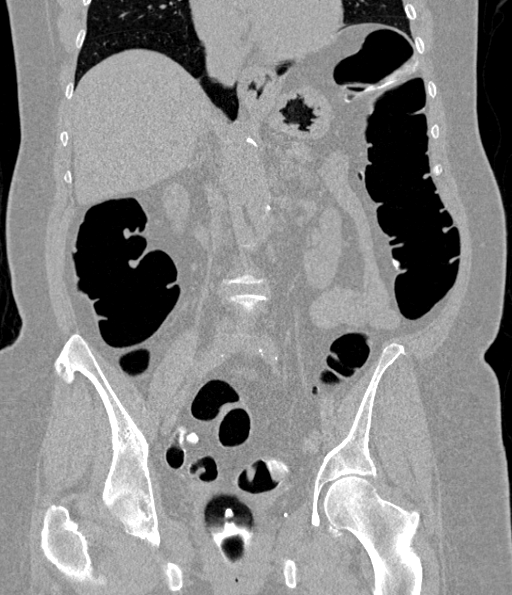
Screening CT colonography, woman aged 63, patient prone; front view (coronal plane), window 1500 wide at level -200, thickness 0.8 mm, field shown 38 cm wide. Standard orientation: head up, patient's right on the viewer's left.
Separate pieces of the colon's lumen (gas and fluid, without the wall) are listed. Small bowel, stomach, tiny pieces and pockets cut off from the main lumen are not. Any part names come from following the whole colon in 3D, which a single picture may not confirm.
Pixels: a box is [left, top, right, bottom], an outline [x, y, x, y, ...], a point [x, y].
Colon lumen: 11 pieces.
1. Stretch from the hepatic flexure to the upper cecum or lowest ascending colon, on the patient's right: outline [127, 198, 136, 200, 146, 219, 141, 230, 139, 226, 122, 229, 126, 240, 132, 236, 145, 240, 142, 252, 127, 260, 128, 266, 135, 269, 148, 253, 163, 252, 176, 271, 174, 281, 165, 287, 177, 285, 179, 292, 155, 331, 128, 346, 115, 347, 100, 331, 99, 322, 108, 319, 95, 309, 94, 304, 100, 299, 91, 299, 79, 288, 74, 254, 87, 211, 108, 200]; 4.9 cm wide; gas only.
2. Cecum, on the patient's right: [120, 350, 148, 373]; 1.6 cm wide; gas-filled, no fluid.
3. Sigmoid colon, on the patient's right: outline [211, 381, 226, 383, 236, 393, 237, 400, 222, 403, 217, 408, 218, 411, 212, 418, 198, 418, 192, 413, 192, 403, 202, 387]; 1.9 cm wide; gas-filled, no fluid.
4. Rectum: outline [221, 497, 233, 498, 235, 503, 242, 505, 242, 508, 250, 514, 247, 517, 248, 520, 246, 520, 246, 524, 251, 534, 246, 536, 236, 533, 221, 537, 213, 534, 210, 528, 214, 526, 208, 524, 208, 518, 205, 513, 208, 508, 207, 505, 216, 499, 219, 500]; 2.5 cm wide; part gas, part fluid.
5. Sigmoid colon, near the midline: [219, 408, 249, 445]; 2.1 cm wide; no fluid.
6. Rectum: [225, 540, 241, 556]; 0.9 cm wide; no fluid.
7. Sigmoid colon, near the midline: outline [260, 461, 263, 462, 269, 473, 271, 481, 274, 484, 276, 483, 275, 485, 269, 488, 268, 490, 260, 492, 251, 492, 244, 490, 239, 485, 239, 479, 242, 472, 245, 471, 245, 479, 249, 484, 251, 483, 252, 485, 257, 470, 257, 464]; 1.4 cm wide; gas-filled; some tagged residue lies along the wall.
8. Sigmoid-descending junction, on the patient's left: [323, 372, 337, 382]; 0.7 cm wide; no fluid.
9. Sigmoid-descending junction, on the patient's left: [327, 334, 368, 375]; 2.3 cm wide; gas-filled, no fluid.
10. Splenic flexure, on the patient's left: outline [379, 30, 390, 30, 401, 35, 412, 49, 410, 56, 375, 82, 358, 80, 338, 83, 334, 78, 335, 67, 342, 60, 357, 53, 363, 47, 366, 37]; 3.1 cm wide; gas, with bright residue at its wall.
11. Transverse colon near the splenic flexure, on the patient's left: outline [416, 78, 423, 83, 424, 105, 409, 114, 425, 117, 424, 154, 429, 172, 421, 177, 430, 177, 433, 192, 443, 206, 438, 211, 446, 211, 450, 216, 451, 224, 441, 230, 446, 234, 456, 228, 459, 253, 447, 261, 451, 264, 458, 259, 452, 285, 427, 311, 411, 319, 402, 314, 395, 292, 397, 276, 408, 269, 400, 267, 392, 250, 404, 243, 391, 244, 397, 237, 381, 227, 377, 210, 384, 203, 371, 197, 365, 172, 367, 165, 372, 164, 368, 158, 368, 148, 373, 146, 367, 141, 368, 118, 377, 100]; 4.2 cm wide; gas-filled; some tagged residue lies along the wall.